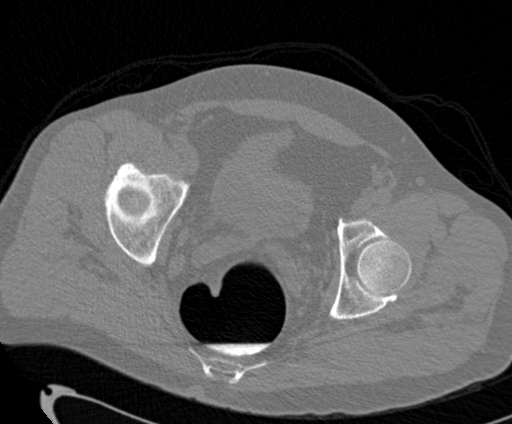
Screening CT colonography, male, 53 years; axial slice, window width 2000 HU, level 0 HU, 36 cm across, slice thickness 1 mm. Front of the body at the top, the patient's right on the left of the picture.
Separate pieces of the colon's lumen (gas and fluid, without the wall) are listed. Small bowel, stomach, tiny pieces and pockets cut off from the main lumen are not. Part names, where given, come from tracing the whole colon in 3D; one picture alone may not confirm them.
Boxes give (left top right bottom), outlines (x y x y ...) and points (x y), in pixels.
Position: supine (lying on the back), as the fluid layers on the posterior side.
Level: about 13 cm below the top of the iliac crests. One piece of colon lumen.
1. Rectum near the sigmoid colon, across the midline: (180 265 284 355); 4.8 cm wide; 10% of it is fluid, contrast-tagged, about 860 HU, up to 10 mm deep, fluid at (204 341 269 355).